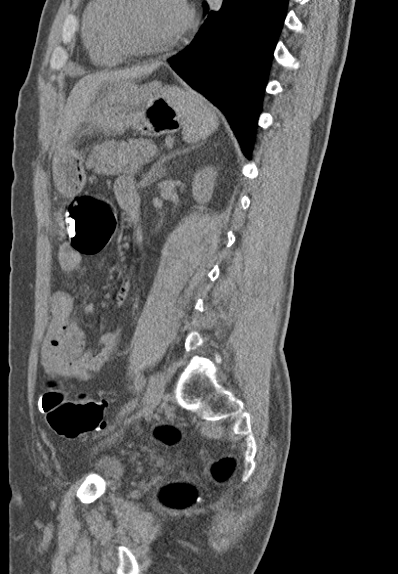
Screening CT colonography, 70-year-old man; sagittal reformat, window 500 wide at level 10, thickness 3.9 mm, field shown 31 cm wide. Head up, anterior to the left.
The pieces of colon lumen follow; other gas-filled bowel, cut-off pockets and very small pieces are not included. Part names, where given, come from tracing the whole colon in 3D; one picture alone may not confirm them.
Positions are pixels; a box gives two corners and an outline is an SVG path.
The fluid lies against the anterior wall of the bowel, so the patient is prone (face down).
The plane lies 4 cm left of the midline. The open lumen of the colon shows in 6 places.
1. Sigmoid colon: x1=38 y1=393 x2=60 y2=410; 1.0 cm wide; fluid fills about 15%, contrast-tagged, about 1210 HU, up to 5 mm deep, fluid at x1=38 y1=399 x2=43 y2=409.
2. Sigmoid colon: x1=48 y1=403 x2=100 y2=436; 2.3 cm wide; gas only.
3. Transverse colon: x1=67 y1=203 x2=115 y2=253; 3.2 cm wide; about 10% fluid, tagged (1330 HU), up to 9 mm deep, fluid at x1=67 y1=217 x2=77 y2=236.
4. Sigmoid colon: x1=160 y1=428 x2=177 y2=442; 1.0 cm wide; no fluid.
5. Rectum: x1=164 y1=487 x2=192 y2=504; 1.4 cm wide; filled with gas.
6. Rectum: x1=215 y1=460 x2=231 y2=478; 0.9 cm wide; gas-filled, no fluid.